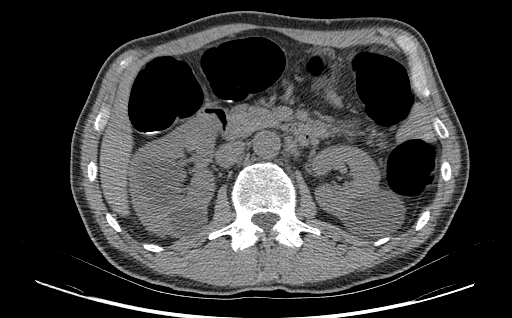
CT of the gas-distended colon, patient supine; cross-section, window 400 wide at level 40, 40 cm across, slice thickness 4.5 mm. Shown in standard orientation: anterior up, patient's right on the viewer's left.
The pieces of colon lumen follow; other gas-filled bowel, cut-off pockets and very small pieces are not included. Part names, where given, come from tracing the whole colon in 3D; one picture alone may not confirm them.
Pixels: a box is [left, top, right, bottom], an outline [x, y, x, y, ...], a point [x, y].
The slice lies about 9 cm above the top of the iliac crests. The open lumen of the colon shows in 4 places.
| Part | Side | Place | Width | Content |
| --- | --- | --- | --- | --- |
| ascending colon near the hepatic flexure | on the patient's right | [129, 58, 202, 130] | 3.9 cm | gas only |
| transverse colon | near the midline | [202, 39, 283, 99] | 3.9 cm | gas only |
| transverse colon | on the patient's left | [357, 57, 411, 122] | 3.5 cm | gas only |
| descending colon | on the patient's left | [388, 140, 433, 193] | 2.9 cm | filled with gas |
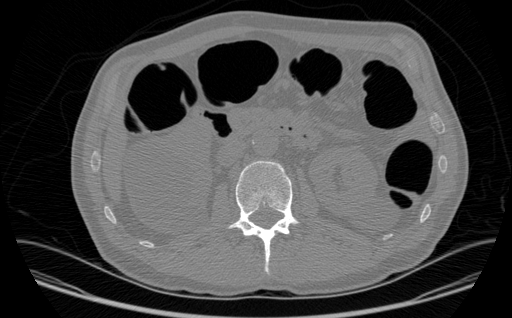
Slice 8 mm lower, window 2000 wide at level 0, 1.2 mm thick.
Colon lumen: 7 pieces.
| Part | Side | Place | Width | Content |
| --- | --- | --- | --- | --- |
| ascending colon near the hepatic flexure | on the patient's right | [125, 110, 138, 130] | 0.6 cm | filled with gas |
| ascending colon near the hepatic flexure | on the patient's right | [128, 63, 196, 129] | 3.9 cm | gas only |
| transverse colon | near the midline | [198, 41, 277, 105] | 4.5 cm | gas-filled, no fluid |
| transverse colon | on the patient's left | [290, 49, 341, 94] | 3.0 cm | filled with gas |
| transverse colon | on the patient's left | [363, 61, 416, 128] | 3.7 cm | gas only |
| descending colon | on the patient's left | [386, 141, 431, 193] | 3.3 cm | no fluid |
| descending colon | on the patient's left | [390, 191, 411, 207] | 0.8 cm | gas only |
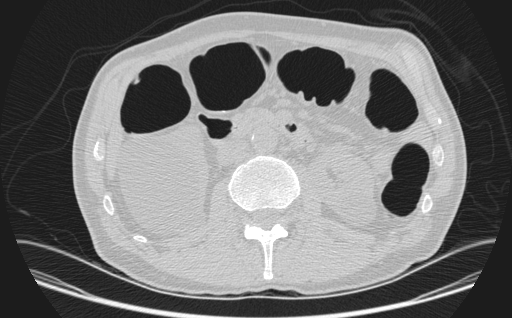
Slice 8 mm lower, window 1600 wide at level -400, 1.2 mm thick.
Colon lumen: 5 pieces.
| Part | Side | Place | Width | Content |
| --- | --- | --- | --- | --- |
| ascending colon | on the patient's right | [121, 65, 189, 132] | 4.2 cm | gas only |
| transverse colon | on the patient's right | [190, 43, 264, 109] | 4.6 cm | no fluid |
| transverse colon | on the patient's left | [278, 47, 354, 105] | 3.7 cm | gas only |
| transverse colon | on the patient's left | [366, 69, 417, 131] | 3.4 cm | gas-filled, no fluid |
| descending colon | on the patient's left | [382, 144, 428, 215] | 2.8 cm | no fluid |